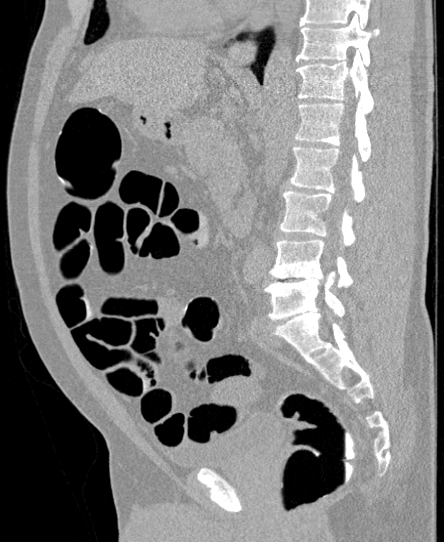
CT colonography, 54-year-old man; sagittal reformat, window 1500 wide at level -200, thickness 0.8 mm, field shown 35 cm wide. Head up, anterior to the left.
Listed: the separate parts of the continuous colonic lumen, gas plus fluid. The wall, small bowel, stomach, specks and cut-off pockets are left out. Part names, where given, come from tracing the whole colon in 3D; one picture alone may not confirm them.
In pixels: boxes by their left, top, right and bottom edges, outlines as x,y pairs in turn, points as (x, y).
Patient supine (face up): fluid settles along the posterior wall.
The plane lies in the midline. The open lumen of the colon shows in 3 places.
Transverse colon at (l=55, t=108, r=120, b=198): 4.6 cm wide, filled with gas. Sigmoid colon at (l=182, t=297, r=218, b=340): 2.5 cm wide, gas-filled; some tagged residue lies along the wall. Rectum near the sigmoid colon at outline (293,394,301,394,328,409,341,428,348,431,353,457,339,460,352,466,346,483,313,501,287,509,283,477,289,458,304,450,317,458,322,454,311,445,294,444,297,430,314,429,318,425,299,419,297,410,290,417,284,415,282,406): 3.5 cm wide, about 10% fluid, contrast-tagged, about 830 HU, up to 9 mm deep, fluid at (l=342, t=430, r=353, b=459) and (l=343, t=462, r=352, b=483).